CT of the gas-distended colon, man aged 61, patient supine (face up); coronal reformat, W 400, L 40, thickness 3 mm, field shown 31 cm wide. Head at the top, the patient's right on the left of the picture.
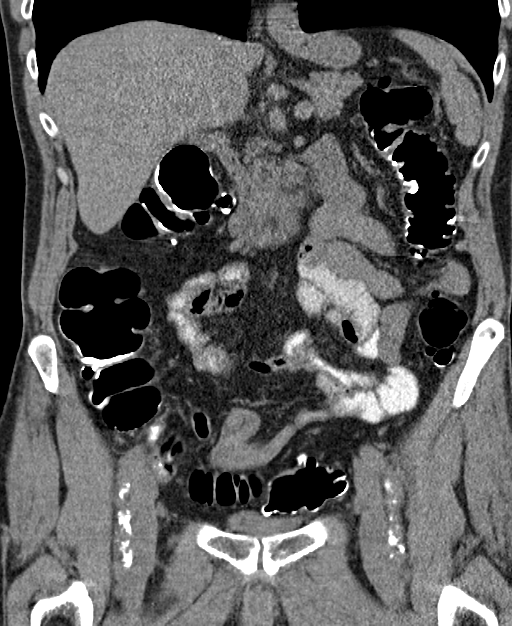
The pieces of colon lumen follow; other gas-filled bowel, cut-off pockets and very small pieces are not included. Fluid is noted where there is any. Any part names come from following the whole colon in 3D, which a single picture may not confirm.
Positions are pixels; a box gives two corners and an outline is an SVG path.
Colon lumen: 15 pieces.
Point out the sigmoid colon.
On the patient's right, x1=191 y1=474 x2=211 y2=499, 1.2 cm wide; near the midline, x1=217 y1=476 x2=234 y2=501, 1.0 cm wide; on the patient's left, outline M311 459L314 462L311 470L316 471L319 467L323 469L333 486L338 482H345L342 490L335 495L325 496L320 503L314 506H308L300 501L296 508L280 509L275 506L272 509H266L280 482L288 477L300 479Z, 1.9 cm wide, gas, with bright residue at its wall.
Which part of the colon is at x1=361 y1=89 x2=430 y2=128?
Splenic flexure, 1.9 cm wide.
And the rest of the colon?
Ascending colon, on the patient's right, x1=60 y1=269 x2=148 y2=357, 2.9 cm wide, gas-filled; some tagged residue lies along the wall.
Cecum near the ascending colon, on the patient's right, outline M132 360L143 362L149 368L151 374L148 379L137 384H130L122 389L114 390L104 395L100 402L96 404L93 400L96 390L95 382L101 376V372L121 363L131 362Z, 1.4 cm wide, gas-filled; some tagged residue lies along the wall.
Cecum, on the patient's right, x1=105 y1=388 x2=158 y2=428, 2.0 cm wide, almost all gas.
Ascending colon near the right colic (hepatic) flexure, on the patient's right, x1=124 y1=205 x2=152 y2=235, 1.5 cm wide.
Right colic (hepatic) flexure running into the ascending colon, on the patient's right, outline M148 188L154 193L164 209L172 215L170 218L171 225L165 224L162 220L159 219L157 215L152 212L144 201H141L142 193L144 190H147Z, 0.8 cm wide, gas-filled; some tagged residue lies along the wall.
Right colic (hepatic) flexure, on the patient's right, x1=159 y1=145 x2=212 y2=212, 2.9 cm wide, gas-filled; some tagged residue lies along the wall.
Loop of colon, on the patient's right, x1=196 y1=416 x2=205 y2=435, 0.6 cm wide.
Descending colon near the splenic flexure, on the patient's left, x1=375 y1=130 x2=400 y2=148, 0.7 cm wide.
Descending colon, on the patient's left, outline M408 132L424 137L433 145L434 153L439 154L444 162L443 176L453 178L449 188L452 201H445L442 205L444 210L453 211L452 217L444 223L452 226V230L440 235L446 241L442 245L429 247L408 238L412 225L410 218L414 220L417 213L409 207L406 197L408 193L415 195L419 191L420 182L414 176L406 179L400 171L407 163L406 156L399 161L393 158Z, 1.9 cm wide, gas-filled; some tagged residue lies along the wall.
Sigmoid-descending junction, on the patient's left, x1=421 y1=307 x2=464 y2=346, 2.0 cm wide.
Loop of colon, on the patient's left, x1=435 y1=350 x2=450 y2=364, 0.7 cm wide.